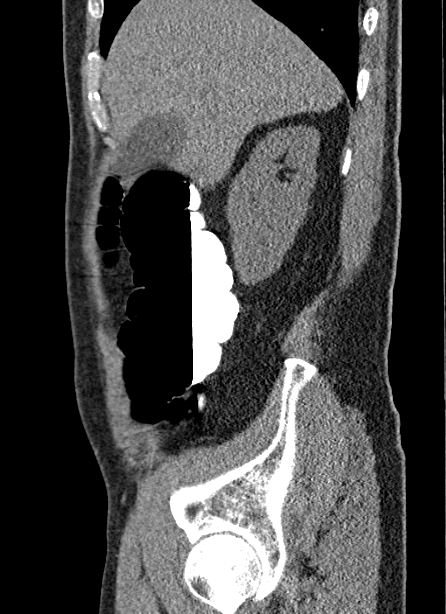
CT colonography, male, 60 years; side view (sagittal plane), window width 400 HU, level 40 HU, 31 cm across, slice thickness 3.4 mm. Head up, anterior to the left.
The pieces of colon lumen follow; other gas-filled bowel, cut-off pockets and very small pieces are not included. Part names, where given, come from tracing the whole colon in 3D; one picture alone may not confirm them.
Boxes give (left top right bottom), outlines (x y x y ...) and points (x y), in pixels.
Patient supine: fluid settles along the posterior wall.
The plane lies 8 cm right of the midline. Colon lumen: 4 pieces.
Transverse colon near the right colic (hepatic) flexure at (99 228 116 244): 1.1 cm wide, gas-filled, no fluid. Transverse colon near the right colic (hepatic) flexure at (101 208 117 223): 1.0 cm wide, gas only. Transverse colon running into the right colic (hepatic) flexure at (105 181 121 204): 1.1 cm wide, gas only. Ascending colon at (120 175 238 418): 6.2 cm wide, 30% of it is fluid, tagged bright, near 950 HU, up to 36 mm deep, fluid at (187 184 198 208) and (187 212 238 383).